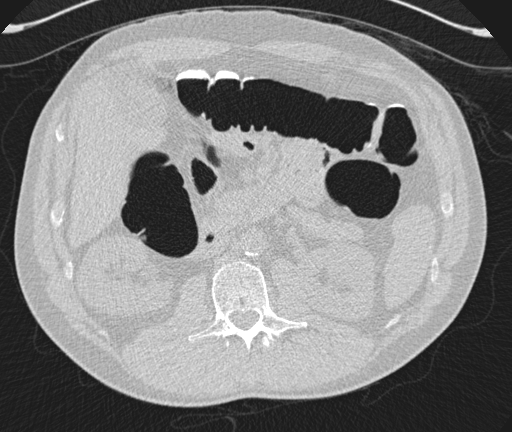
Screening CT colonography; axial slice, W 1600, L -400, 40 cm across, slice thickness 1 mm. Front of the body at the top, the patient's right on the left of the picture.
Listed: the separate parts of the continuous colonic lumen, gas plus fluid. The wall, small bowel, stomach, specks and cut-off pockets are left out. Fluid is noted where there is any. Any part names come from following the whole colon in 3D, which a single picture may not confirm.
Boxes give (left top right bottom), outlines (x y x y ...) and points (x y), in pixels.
Position: prone, as the fluid layers on the anterior side.
Height: about 8 cm above the top of the iliac crests. Colon lumen: 4 pieces.
Right colic (hepatic) flexure, on the patient's right, at (122 153 197 256): 4.5 cm wide. Transverse colon, across the midline, at outline (187 71 202 71 210 76 226 71 240 78 271 80 319 94 326 102 332 98 361 102 375 107 377 114 369 139 360 150 353 147 350 152 316 137 284 135 268 129 266 124 260 130 252 123 246 131 239 123 219 130 203 110 194 114 181 102 177 76): 3.9 cm wide, fluid fills about 5%, contrast-tagged, about 700 HU, up to 10 mm deep, fluid at (177 71 252 83). Descending colon, on the patient's left, at (326 160 399 217): 4.1 cm wide. Transverse colon, on the patient's left, at (379 108 416 165): 2.5 cm wide, gas, with bright residue at its wall.